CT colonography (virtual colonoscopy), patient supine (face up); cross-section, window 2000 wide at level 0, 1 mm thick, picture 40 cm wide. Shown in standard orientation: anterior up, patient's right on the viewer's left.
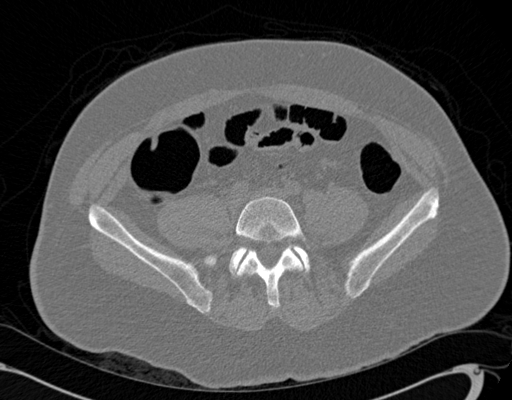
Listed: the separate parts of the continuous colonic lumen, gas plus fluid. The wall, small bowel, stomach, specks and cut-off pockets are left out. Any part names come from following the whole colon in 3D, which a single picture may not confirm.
Positions are pixels; a box gives two corners and an outline is an SVG path.
Height: about 2 cm below the top of the iliac crests. 2 separate pieces of colon lumen.
Colonic loop, on the patient's right, at x1=131 y1=130 x2=199 y2=192: 3.5 cm wide, gas-filled, no fluid. Colonic loop, on the patient's left, at x1=361 y1=143 x2=400 y2=192: 2.6 cm wide, gas-filled, no fluid.
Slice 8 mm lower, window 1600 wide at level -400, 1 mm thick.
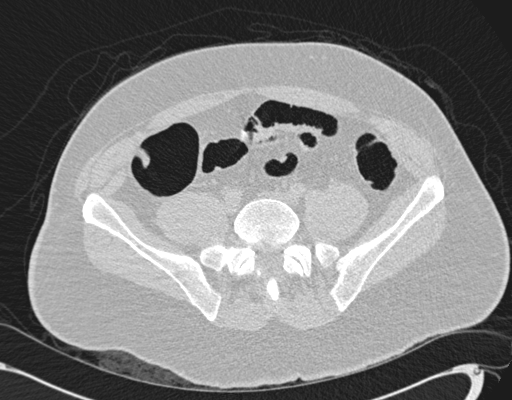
Colon lumen: 2 pieces.
Colonic loop, on the patient's right, at x1=132 y1=123 x2=198 y2=195: 3.7 cm wide, gas-filled, no fluid. Colonic loop, on the patient's left, at x1=357 y1=134 x2=396 y2=189: 2.6 cm wide, filled with gas.
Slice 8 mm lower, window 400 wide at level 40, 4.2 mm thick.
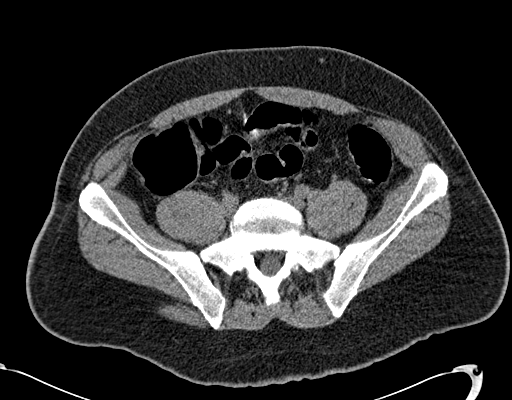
Colon lumen: 3 pieces.
Colonic loop, on the patient's right, at x1=134 y1=130 x2=195 y2=193: 4.0 cm wide, gas-filled, no fluid. Colonic loop, on the patient's right, at x1=204 y1=120 x2=218 y2=138: 1.1 cm wide, no fluid. Colonic loop, on the patient's left, at x1=351 y1=127 x2=389 y2=178: 2.5 cm wide, gas-filled, no fluid.